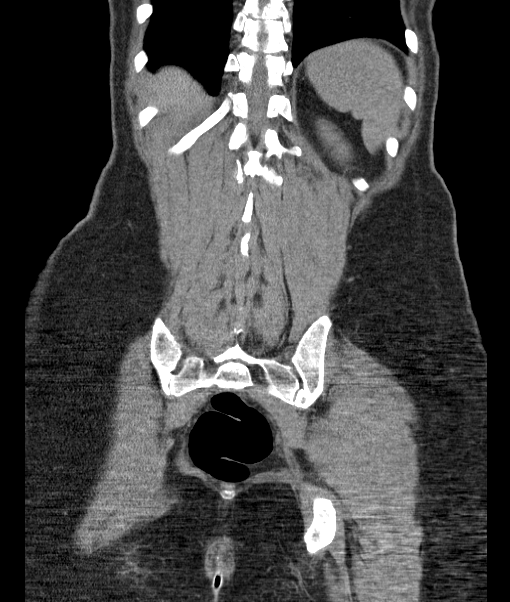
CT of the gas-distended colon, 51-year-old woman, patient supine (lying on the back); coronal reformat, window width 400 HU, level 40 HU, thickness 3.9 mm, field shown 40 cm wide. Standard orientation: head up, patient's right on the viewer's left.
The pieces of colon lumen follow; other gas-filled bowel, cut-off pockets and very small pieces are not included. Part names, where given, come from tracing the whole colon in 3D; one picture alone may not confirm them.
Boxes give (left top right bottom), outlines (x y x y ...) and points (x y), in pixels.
Colon lumen: one piece.
| Part | Side | Place | Width | Content |
| --- | --- | --- | --- | --- |
| colonic loop | near the midline | (191 394 270 479) | 3.3 cm | no fluid |